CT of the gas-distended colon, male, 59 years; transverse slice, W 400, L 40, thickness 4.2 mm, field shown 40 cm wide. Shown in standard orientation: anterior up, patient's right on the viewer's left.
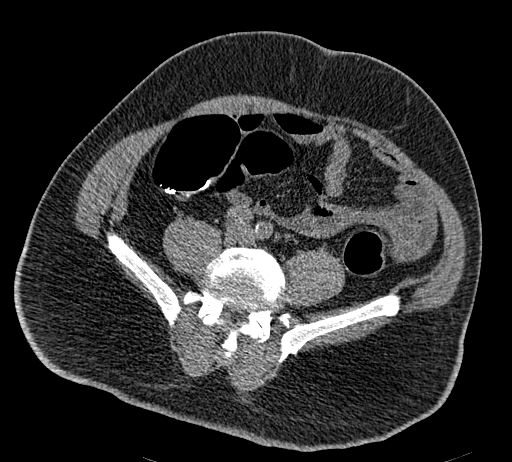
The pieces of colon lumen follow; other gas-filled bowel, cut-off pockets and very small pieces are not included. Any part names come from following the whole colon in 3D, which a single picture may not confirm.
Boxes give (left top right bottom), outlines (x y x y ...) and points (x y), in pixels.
The fluid lies against the back wall of the bowel, so the patient is supine (face up).
Height: about 1 cm below the top of the iliac crests. Colon lumen: 4 pieces.
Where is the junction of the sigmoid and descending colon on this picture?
On the patient's left, (345 233 380 272), 2.3 cm wide, gas only.
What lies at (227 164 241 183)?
Sigmoid colon, 0.9 cm wide, gas-filled, no fluid.
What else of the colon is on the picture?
Cecum, on the patient's right, (154 116 238 194), 4.6 cm wide, a little fluid, tagged bright, near 200 HU, up to 6 mm deep, fluid at (164 187 195 194).
Sigmoid colon, near the midline, (238 134 290 173), 2.9 cm wide, gas-filled, no fluid.